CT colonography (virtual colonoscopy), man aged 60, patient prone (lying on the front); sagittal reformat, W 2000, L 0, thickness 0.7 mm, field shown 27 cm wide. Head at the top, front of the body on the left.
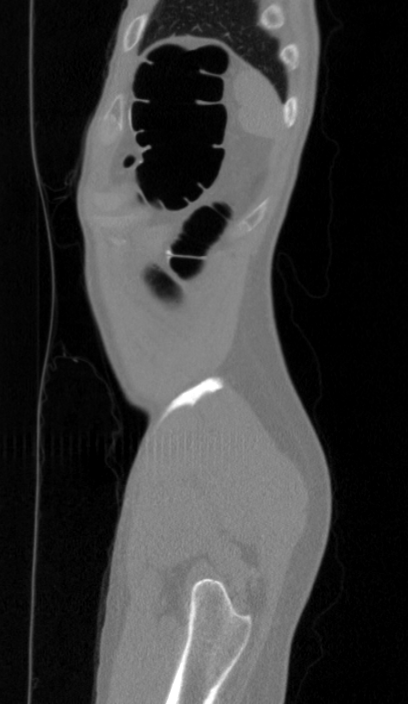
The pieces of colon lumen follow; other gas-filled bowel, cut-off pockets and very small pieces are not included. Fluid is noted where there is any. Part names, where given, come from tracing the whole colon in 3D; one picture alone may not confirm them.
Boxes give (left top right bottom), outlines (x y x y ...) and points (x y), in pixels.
The plane lies 14 cm left of the midline. Colon lumen: 3 pieces.
Left colic (splenic) flexure running into the transverse colon at (128 45 227 209): 4.3 cm wide, almost all gas. Descending colon at (171 257 199 277): 1.2 cm wide. Descending colon at outline (216 204 223 206 228 215 221 214 224 219 222 228 214 240 207 245 204 252 200 255 175 253 173 247 186 232 185 225 193 214 202 207 209 207 217 212): 2.1 cm wide.